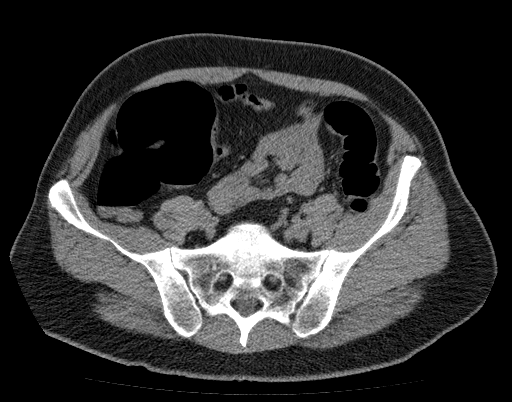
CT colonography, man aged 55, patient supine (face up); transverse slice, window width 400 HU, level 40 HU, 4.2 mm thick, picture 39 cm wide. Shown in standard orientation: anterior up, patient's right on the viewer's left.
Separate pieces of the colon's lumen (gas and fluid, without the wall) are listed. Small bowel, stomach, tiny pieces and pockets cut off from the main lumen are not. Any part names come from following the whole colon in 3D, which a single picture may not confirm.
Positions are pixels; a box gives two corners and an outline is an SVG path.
Height: about 6 cm below the top of the iliac crests. 2 separate pieces of colon lumen.
1. Cecum, on the patient's right: x1=99 y1=83 x2=213 y2=209; 4.4 cm wide; almost all gas.
2. Sigmoid colon near the descending colon, on the patient's left: outline M342 103L360 109L372 127L373 152L371 159L364 164L374 166L370 175L377 183L365 195L346 192L344 187L343 181L346 177L342 175L341 167L346 161L344 156L352 151L345 146L346 140L352 134L335 128L326 114L330 106Z; 2.1 cm wide; gas-filled, no fluid.